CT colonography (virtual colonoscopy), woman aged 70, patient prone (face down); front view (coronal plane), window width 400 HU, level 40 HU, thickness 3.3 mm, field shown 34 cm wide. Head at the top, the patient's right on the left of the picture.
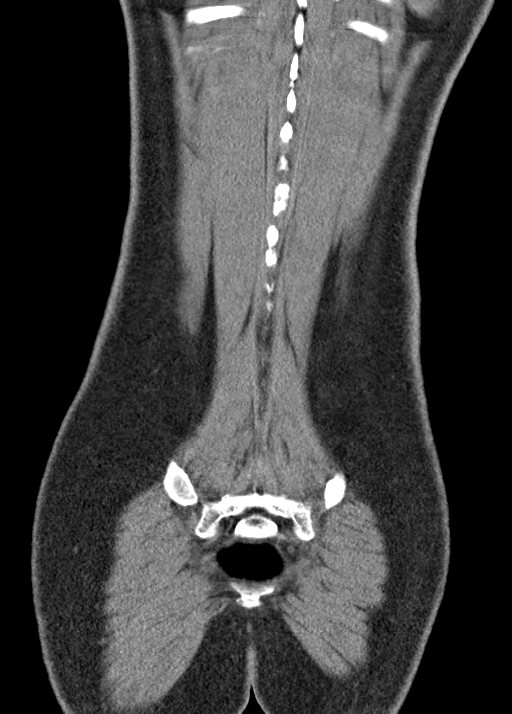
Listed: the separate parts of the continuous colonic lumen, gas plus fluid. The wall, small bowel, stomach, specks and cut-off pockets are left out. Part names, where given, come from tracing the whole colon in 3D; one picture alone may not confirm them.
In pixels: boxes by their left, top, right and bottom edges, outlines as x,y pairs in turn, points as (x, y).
The open lumen of the colon shows in one place.
| Part | Side | Place | Width | Content |
| --- | --- | --- | --- | --- |
| upper rectum or lowest sigmoid colon | near the midline | (l=227, t=550, r=274, b=573) | 1.6 cm | no fluid |